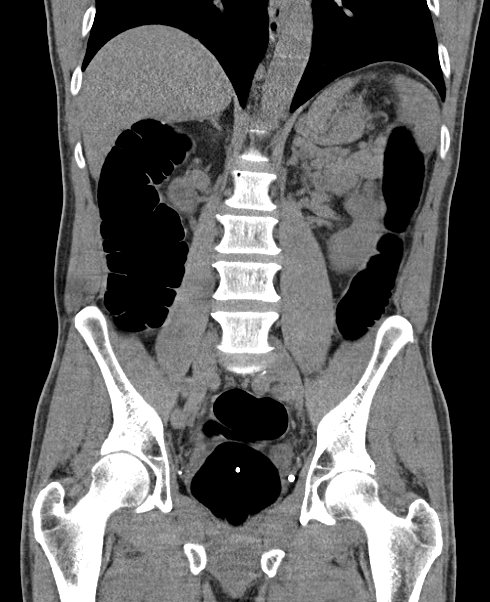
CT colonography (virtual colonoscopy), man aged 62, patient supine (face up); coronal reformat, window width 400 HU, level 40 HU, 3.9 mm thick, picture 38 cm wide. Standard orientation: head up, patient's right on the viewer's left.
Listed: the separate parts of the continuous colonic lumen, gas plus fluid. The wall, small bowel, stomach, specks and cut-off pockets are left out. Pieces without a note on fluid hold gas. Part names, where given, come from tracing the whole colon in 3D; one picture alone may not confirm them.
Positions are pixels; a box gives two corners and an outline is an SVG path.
The open lumen of the colon shows in 5 places.
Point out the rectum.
Near the midline, x1=193 y1=443 x2=277 y2=517, 4.5 cm wide.
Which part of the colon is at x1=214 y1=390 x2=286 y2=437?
Upper rectum or lowest sigmoid colon, 2.9 cm wide.
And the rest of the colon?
Stretch from the ascending colon to the cecum, on the patient's right, x1=99 y1=121 x2=186 y2=328, 4.1 cm wide.
Descending colon near the sigmoid colon, on the patient's left, outline M388 238L397 241L398 252L386 302L381 305L382 310L378 315L371 318L370 324L365 325L356 335L346 334L338 323V307L350 291L355 278L370 269L369 265L375 257L385 255L380 245Z, 2.8 cm wide.
Descending colon, on the patient's left, x1=384 y1=139 x2=421 y2=228, 2.8 cm wide.